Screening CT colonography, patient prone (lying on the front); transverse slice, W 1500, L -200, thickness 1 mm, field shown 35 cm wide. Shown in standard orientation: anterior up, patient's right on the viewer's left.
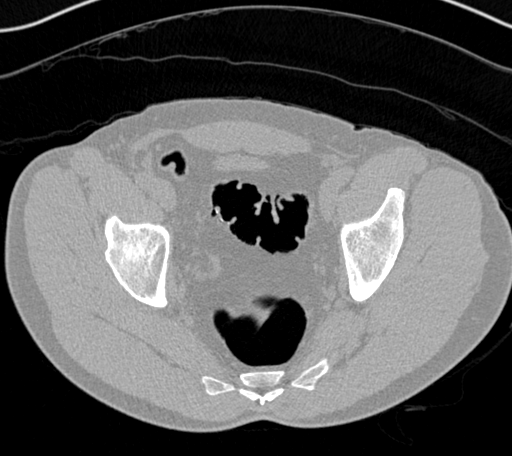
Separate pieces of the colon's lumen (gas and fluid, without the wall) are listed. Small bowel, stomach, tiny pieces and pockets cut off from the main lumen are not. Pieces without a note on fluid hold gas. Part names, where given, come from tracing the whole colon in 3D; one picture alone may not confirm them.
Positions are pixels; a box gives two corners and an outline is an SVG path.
Height: about 12 cm below the top of the iliac crests. 2 separate pieces of colon lumen.
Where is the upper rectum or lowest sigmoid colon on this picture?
Near the midline, outline M284 299L297 303L304 313V328L293 353L276 364L251 365L242 361L232 352L216 326V314L223 311L231 322L249 318L257 331L276 308V302Z, 2.9 cm wide.
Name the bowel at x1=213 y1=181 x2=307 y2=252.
Sigmoid colon, 1.8 cm wide.